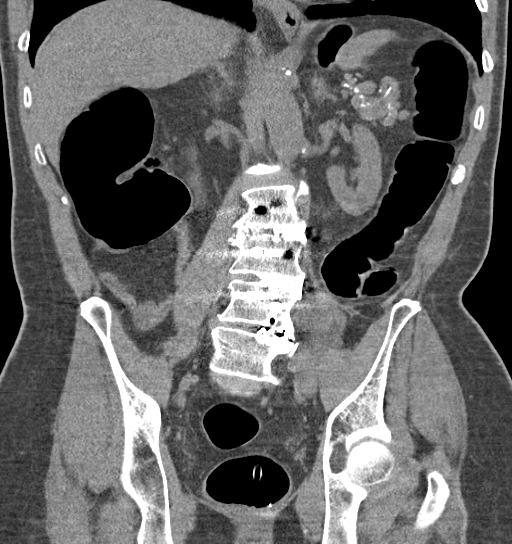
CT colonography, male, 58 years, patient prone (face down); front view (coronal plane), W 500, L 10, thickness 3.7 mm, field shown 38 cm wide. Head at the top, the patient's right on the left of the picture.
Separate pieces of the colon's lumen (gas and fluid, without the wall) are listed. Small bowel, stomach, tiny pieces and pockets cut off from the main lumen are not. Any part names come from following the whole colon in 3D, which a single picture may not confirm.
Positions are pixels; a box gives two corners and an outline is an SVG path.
Colon lumen: 6 pieces.
| Part | Side | Place | Width | Content |
| --- | --- | --- | --- | --- |
| cecum near the ascending colon | on the patient's right | outline M127 90L141 94L146 101L152 117L151 135L147 151L119 172L113 183L121 186L142 169L149 175L160 170L185 188L188 204L160 234L125 247H113L83 224L63 176L62 148L75 119L91 113L93 104Z | 5.0 cm | no fluid |
| rectosigmoid region | near the midline | x1=204 y1=406 x2=257 y2=446 | 3.0 cm | no fluid |
| rectum | near the midline | x1=208 y1=458 x2=287 y2=505 | 3.4 cm | filled with gas |
| descending colon | on the patient's left | outline M424 141L451 147L450 160H441L446 169L439 189L419 218L406 222L400 234L390 241L386 254H363L368 267L356 271L353 295L335 292L323 274L326 258L340 244L358 237L373 224L399 173V155L407 146Z | 3.4 cm | gas only |
| descending colon | on the patient's left | x1=368 y1=273 x2=394 y2=293 | 1.3 cm | filled with gas |
| descending colon running into the splenic flexure | on the patient's left | x1=416 y1=42 x2=466 y2=138 | 3.5 cm | gas-filled, no fluid |